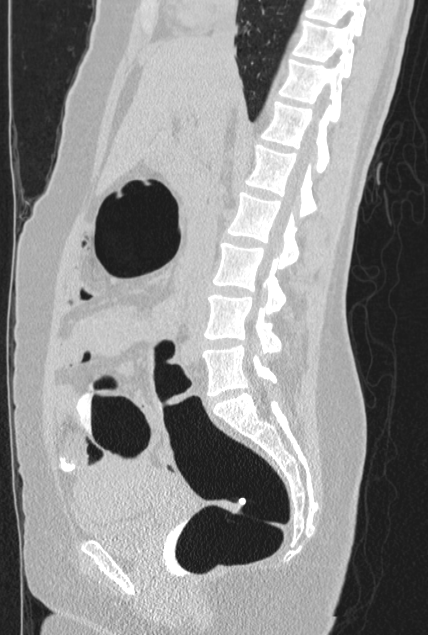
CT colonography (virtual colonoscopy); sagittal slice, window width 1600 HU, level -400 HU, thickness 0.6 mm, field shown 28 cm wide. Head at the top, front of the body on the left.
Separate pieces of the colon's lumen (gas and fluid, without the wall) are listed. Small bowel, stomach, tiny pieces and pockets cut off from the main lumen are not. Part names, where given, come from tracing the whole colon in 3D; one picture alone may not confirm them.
Boxes give (left top right bottom), outlines (x y x y ...) and points (x y), in pixels.
Position: prone (face down), as the fluid layers on the anterior side.
The plane lies in the midline. The open lumen of the colon shows in 5 places.
Cecum near the ascending colon at (77 396 149 456): 3.3 cm wide, 10% of it is fluid, contrast-tagged, about 430 HU, up to 10 mm deep, fluid at (77 397 92 432). Cecum-ascending junction at (90 377 115 389): 0.6 cm wide, no fluid. Transverse colon near the hepatic flexure at (95 180 179 276): 5.1 cm wide, gas-filled, no fluid. Sigmoid colon at outline (165 340 171 342 174 346 171 357 167 358 165 363 178 365 190 381 190 385 185 390 161 401 155 384 155 348): 1.9 cm wide, gas only. Rectum near the sigmoid colon at outline (192 396 200 399 207 417 220 432 261 457 283 483 288 519 284 523 264 522 282 533 278 548 264 558 243 564 218 562 203 572 190 571 189 567 185 572 166 570 164 544 177 525 187 524 200 510 212 506 242 515 247 501 243 496 236 501 204 498 178 468 164 407): 4.1 cm wide, fluid fills about 5%, tagged bright, near 690 HU, up to 16 mm deep, fluid at (163 523 186 572).